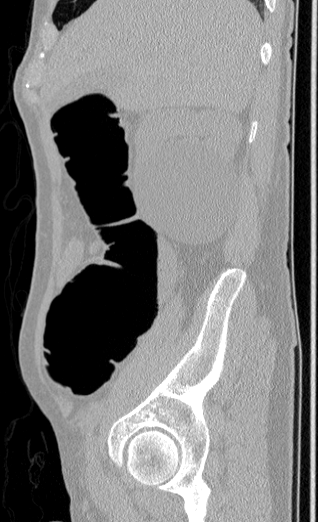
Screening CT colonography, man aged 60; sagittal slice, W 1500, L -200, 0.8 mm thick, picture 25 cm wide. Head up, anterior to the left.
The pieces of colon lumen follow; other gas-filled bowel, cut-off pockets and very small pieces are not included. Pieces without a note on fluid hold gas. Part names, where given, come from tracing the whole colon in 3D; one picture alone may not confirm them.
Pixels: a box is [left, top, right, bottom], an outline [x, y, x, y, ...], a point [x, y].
Position: supine, as the fluid layers on the posterior side.
The plane lies 8 cm right of the midline. Colon lumen: 2 pieces.
1. Ascending colon near the cecum: outline [137, 220, 153, 231, 163, 231, 167, 241, 177, 245, 177, 258, 184, 271, 174, 282, 173, 292, 155, 307, 149, 328, 135, 338, 134, 346, 122, 359, 108, 360, 113, 365, 109, 378, 87, 394, 74, 393, 48, 371, 50, 364, 45, 352, 49, 355, 51, 351, 44, 346, 47, 314, 68, 282, 73, 282, 87, 266, 122, 267, 105, 258, 115, 242, 106, 243, 97, 228]; 6.7 cm wide; fluid fills about 10%, not tagged, about 40 HU, up to 23 mm deep, fluid at [155, 230, 184, 303].
2. Hepatic flexure running into the ascending colon: outline [94, 94, 107, 98, 115, 107, 107, 116, 118, 119, 117, 125, 123, 130, 127, 165, 121, 175, 127, 177, 121, 184, 129, 189, 135, 208, 130, 216, 101, 224, 93, 223, 84, 208, 75, 187, 77, 183, 65, 165, 70, 157, 60, 153, 54, 138, 58, 132, 51, 127, 53, 116, 63, 106]; 4.5 cm wide.